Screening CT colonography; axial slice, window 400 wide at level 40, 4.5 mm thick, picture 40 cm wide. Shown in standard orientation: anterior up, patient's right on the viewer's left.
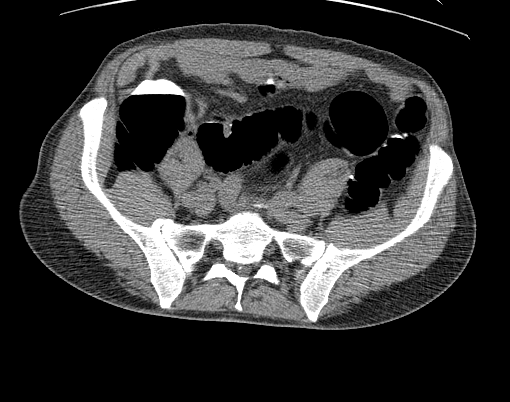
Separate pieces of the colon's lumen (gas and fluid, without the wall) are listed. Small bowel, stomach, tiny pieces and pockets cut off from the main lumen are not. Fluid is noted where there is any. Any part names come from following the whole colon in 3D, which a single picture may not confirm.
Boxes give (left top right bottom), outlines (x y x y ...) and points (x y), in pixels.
The fluid lies against the front wall of the bowel, so the patient is prone (lying on the front).
Level: about 5 cm below the iliac crests. 6 separate pieces of colon lumen.
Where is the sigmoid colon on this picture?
Across the midline, outline (288 110 297 119 297 130 293 135 277 126 274 140 257 156 252 156 247 163 242 160 234 169 216 169 207 162 199 142 203 125 221 126 222 137 229 139 234 133 235 122 241 123 246 118 267 112 275 116 278 111 283 114), 2.7 cm wide; on the patient's left, (331 92 386 154), 3.6 cm wide; sigmoid colon near the descending colon, on the patient's left, outline (394 139 401 140 405 144 408 144 409 140 412 141 416 147 416 150 413 148 411 150 412 156 408 163 404 164 403 173 394 177 386 168 384 174 389 181 386 185 376 186 377 200 371 204 366 203 361 208 353 208 348 201 355 202 356 199 350 194 349 189 352 183 360 182 356 177 358 165 374 157 378 158 381 150 389 148 391 146 389 141), 2.1 cm wide, gas-filled; some tagged residue lies along the wall; on the patient's left, (397 98 424 129), 1.6 cm wide.
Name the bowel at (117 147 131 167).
Cecum, 0.7 cm wide.
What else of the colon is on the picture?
Cecum, on the patient's right, (119 80 182 168), 4.2 cm wide, 15% of it is fluid, contrast-tagged, about 1030 HU, up to 14 mm deep, fluid at (132 80 182 97).